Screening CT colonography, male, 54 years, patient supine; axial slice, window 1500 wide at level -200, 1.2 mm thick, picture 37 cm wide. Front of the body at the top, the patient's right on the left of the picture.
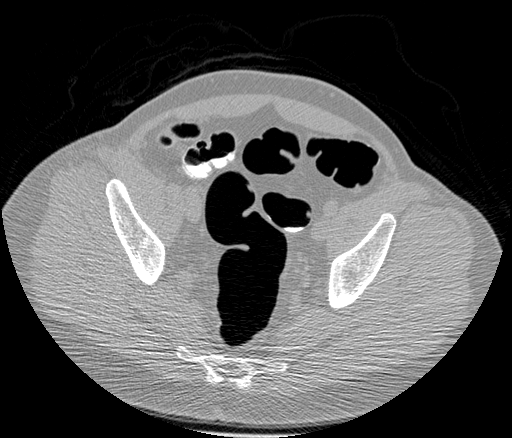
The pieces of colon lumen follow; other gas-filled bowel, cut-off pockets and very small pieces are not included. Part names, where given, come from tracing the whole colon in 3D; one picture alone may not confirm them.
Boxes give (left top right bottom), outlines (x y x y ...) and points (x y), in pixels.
Height: about 10 cm below the top of the iliac crests. The open lumen of the colon shows in 4 places.
1. Sigmoid colon near the rectum, near the midline: outline (227 172 241 175 246 188 253 193 252 203 241 216 256 212 282 233 286 243 274 305 265 326 244 342 231 345 221 334 221 326 229 325 223 324 217 306 219 265 227 250 247 252 250 247 244 242 217 241 206 222 209 189); 4.1 cm wide; gas only.
2. Sigmoid colon, near the midline: (243 128 299 173); 2.4 cm wide; filled with gas.
3. Sigmoid colon, near the midline: (262 193 309 231); 2.2 cm wide; 5% of it is fluid, tagged (1320 HU), up to 4 mm deep, fluid at (284 226 303 231).
4. Sigmoid colon, on the patient's left: (307 139 377 187); 2.6 cm wide; gas-filled, no fluid.
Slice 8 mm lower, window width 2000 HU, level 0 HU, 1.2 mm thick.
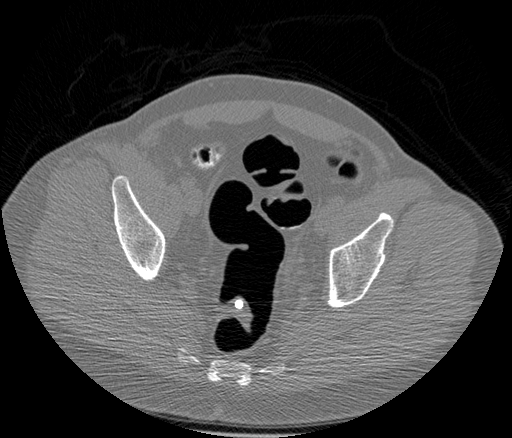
Colon lumen: 5 pieces.
1. Stretch from the rectum to the sigmoid colon, near the midline: outline (229 181 248 188 251 200 245 210 254 211 275 229 284 246 274 275 272 299 265 302 270 302 271 308 264 331 248 347 226 351 218 347 215 338 216 331 221 329 217 328 219 323 234 318 251 335 255 315 249 303 257 302 248 301 239 293 223 301 220 297 229 255 235 249 249 248 245 242 220 239 210 224 214 196); 3.4 cm wide; gas, with bright residue at its wall.
2. Sigmoid colon, near the midline: (243 135 298 185); 2.2 cm wide; no fluid.
3. Sigmoid colon, near the midline: (261 199 310 227); 1.7 cm wide; gas only.
4. Sigmoid colon, near the midline: (287 183 302 192); 0.6 cm wide; gas-filled, no fluid.
5. Sigmoid colon, on the patient's left: (339 163 354 176); 0.8 cm wide; filled with gas.
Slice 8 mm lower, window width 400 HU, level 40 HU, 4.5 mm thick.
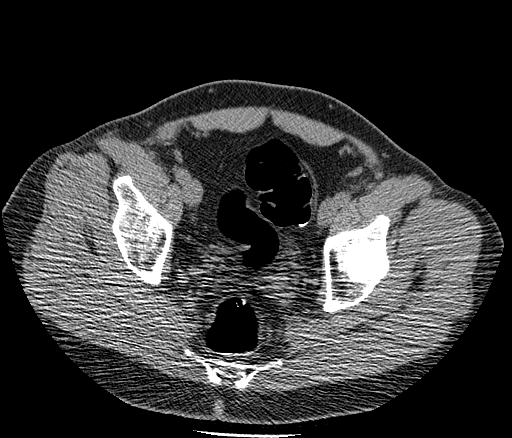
3 separate pieces of colon lumen.
1. Rectum, near the midline: (208 299 255 357); 2.6 cm wide; fluid fills about 10%, about 150 HU, fluid at (218 342 253 357).
2. Sigmoid colon near the rectum, near the midline: outline (235 195 239 197 244 208 274 232 277 244 273 253 268 257 253 260 247 253 252 249 252 244 234 238 223 228 221 222 223 204 229 196); 2.2 cm wide; gas only.
3. Sigmoid colon, near the midline: outline (271 143 280 144 295 157 296 160 283 163 285 167 299 168 290 176 298 182 305 178 308 183 309 197 300 205 303 210 308 207 309 211 304 222 275 223 262 212 261 205 272 210 277 208 279 204 275 199 262 197 276 189 256 189 246 179 248 167 264 164 262 159 248 161 249 155); 2.1 cm wide; gas only.